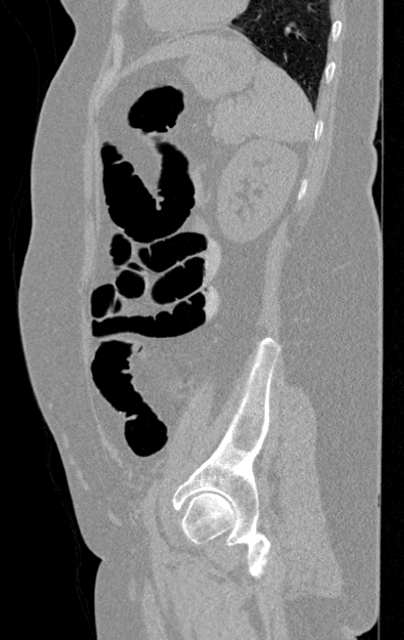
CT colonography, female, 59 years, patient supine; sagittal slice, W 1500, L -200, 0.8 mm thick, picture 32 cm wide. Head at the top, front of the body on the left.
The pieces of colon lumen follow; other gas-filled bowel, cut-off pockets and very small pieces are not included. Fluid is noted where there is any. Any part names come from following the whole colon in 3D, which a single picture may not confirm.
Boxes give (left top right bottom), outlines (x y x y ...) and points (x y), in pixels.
The plane lies 7 cm left of the midline. 3 separate pieces of colon lumen.
| Part | Place | Width |
| --- | --- | --- |
| sigmoid colon | outline (110 341 130 344 130 353 125 358 128 368 120 372 131 376 129 382 133 390 165 427 165 442 151 454 138 455 126 438 126 422 135 420 138 415 126 416 126 411 116 409 93 379 91 367 96 352 102 343) | 3.0 cm |
| transverse colon | outline (163 143 173 146 187 162 193 205 174 231 140 242 110 215 101 151 106 145 115 148 121 158 111 164 129 163 130 174 140 179 154 199 155 209 160 211 160 203 165 199 159 194 164 156 159 145) | 3.4 cm |
| left colic (splenic) flexure | (129 86 183 131) | 3.0 cm |